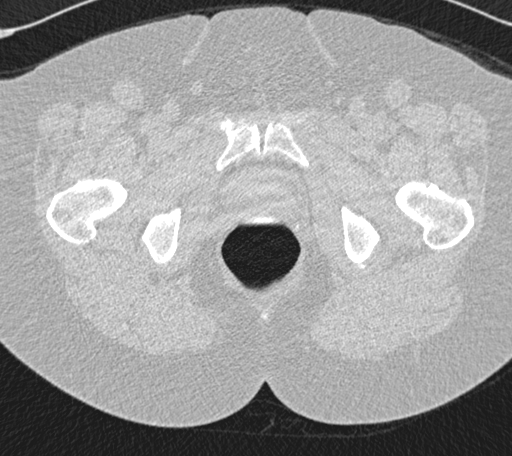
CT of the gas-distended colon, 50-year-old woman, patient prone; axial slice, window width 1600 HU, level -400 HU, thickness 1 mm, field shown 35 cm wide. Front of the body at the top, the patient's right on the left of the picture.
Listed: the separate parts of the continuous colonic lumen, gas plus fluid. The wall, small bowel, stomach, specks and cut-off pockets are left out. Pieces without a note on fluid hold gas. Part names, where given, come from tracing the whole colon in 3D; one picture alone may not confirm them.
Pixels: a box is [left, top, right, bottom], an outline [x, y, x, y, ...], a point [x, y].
Level: about 17 cm below the iliac crests. The open lumen of the colon shows in one place.
1. Rectum, near the midline: [222, 226, 299, 287]; 4.0 cm wide.